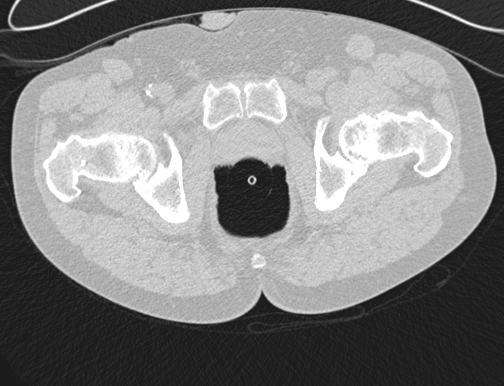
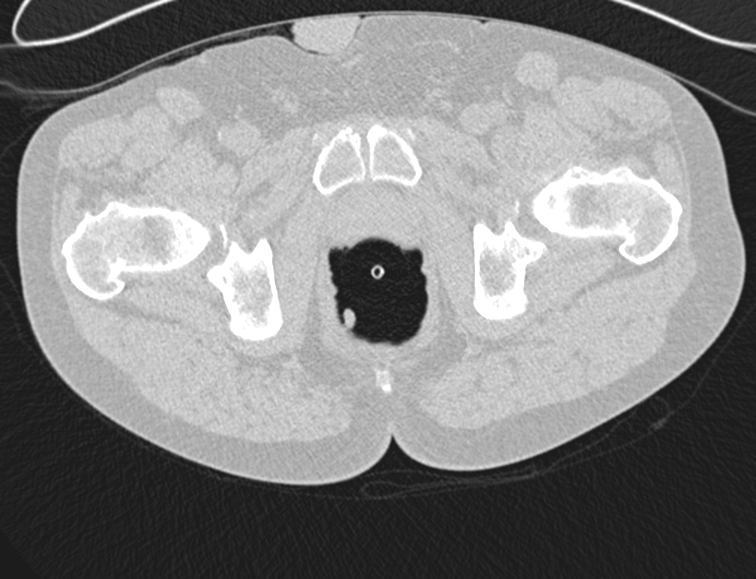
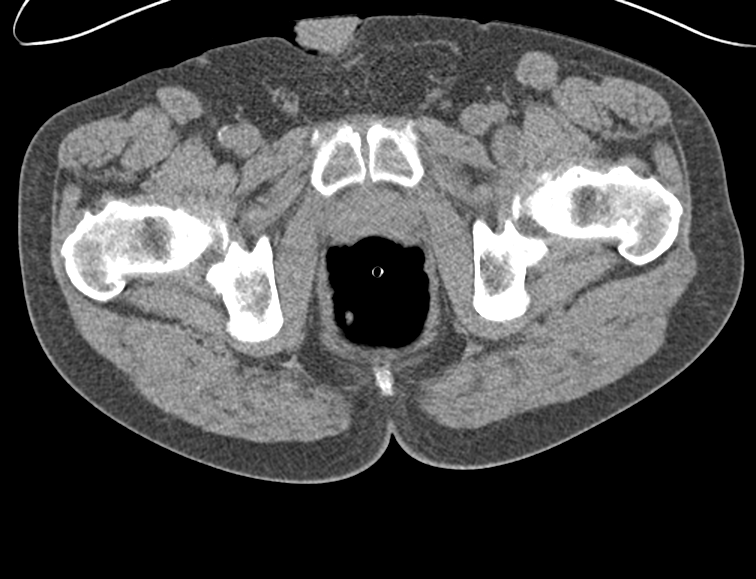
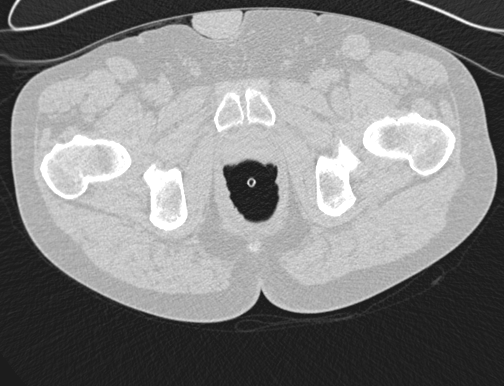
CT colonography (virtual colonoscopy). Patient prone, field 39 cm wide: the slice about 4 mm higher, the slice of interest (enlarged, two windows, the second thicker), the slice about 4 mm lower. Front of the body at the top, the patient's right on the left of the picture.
Level: about 16 cm below the top of the iliac crests.
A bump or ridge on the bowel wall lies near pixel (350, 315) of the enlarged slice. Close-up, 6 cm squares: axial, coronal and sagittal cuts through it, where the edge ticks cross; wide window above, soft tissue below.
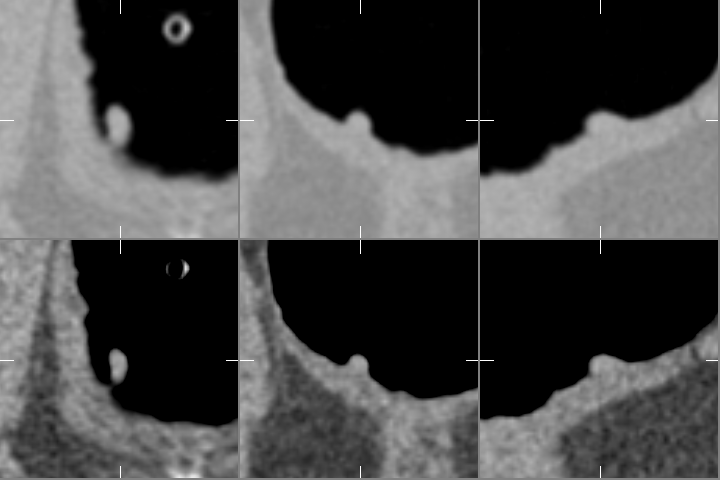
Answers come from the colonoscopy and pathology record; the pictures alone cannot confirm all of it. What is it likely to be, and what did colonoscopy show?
This is a polyp. It was recorded as 8 mm, in the rectum.
Tissue type on record: tubular adenoma.
The size was measured at colonoscopy. By the recorded size this matches C-RADS (2023) C2a (6 to 9 mm, fewer than three).